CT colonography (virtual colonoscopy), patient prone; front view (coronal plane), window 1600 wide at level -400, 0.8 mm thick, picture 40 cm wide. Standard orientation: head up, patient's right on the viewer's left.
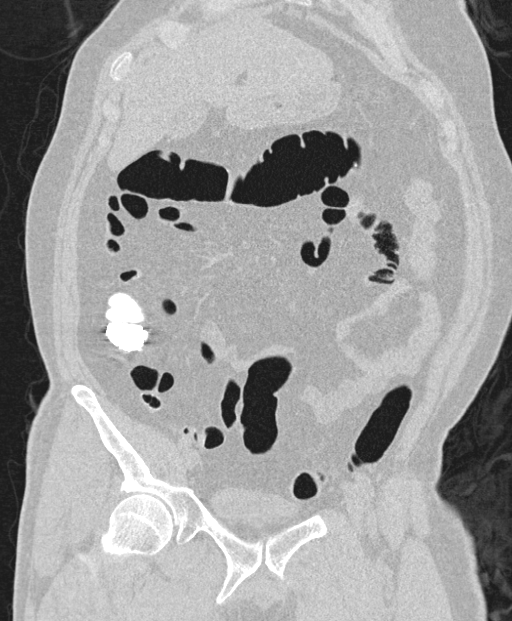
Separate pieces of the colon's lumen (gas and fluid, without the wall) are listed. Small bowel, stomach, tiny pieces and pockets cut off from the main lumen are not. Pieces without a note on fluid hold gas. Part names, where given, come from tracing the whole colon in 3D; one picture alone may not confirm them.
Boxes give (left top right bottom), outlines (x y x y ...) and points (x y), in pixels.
Colon lumen: 6 pieces.
Cecum, on the patient's right, at (106 293 146 350): 2.5 cm wide, filled with fluid, contrast-tagged, about 2270 HU. Transverse colon near the hepatic flexure, on the patient's right, at (118 151 227 200): 3.1 cm wide. Transverse colon, on the patient's left, at outline (310 131 337 134 346 150 348 139 354 141 359 156 345 174 338 174 332 182 325 175 318 190 298 193 295 198 274 205 242 203 231 198 238 179 243 181 254 165 262 163 267 150 273 152 275 141 297 135 299 146 304 149 303 134): 3.9 cm wide. Sigmoid colon, near the midline, at outline (270 358 284 359 290 369 285 380 272 392 276 399 274 441 266 450 252 452 245 445 246 427 241 422 244 387 253 364): 2.6 cm wide. Sigmoid colon, on the patient's left, at (294 473 316 498): 1.5 cm wide. Sigmoid colon, on the patient's left, at outline (402 386 409 389 410 396 408 407 393 438 376 460 363 461 359 457 359 462 356 464 352 457 358 456 355 448 362 431 389 392): 2.3 cm wide.